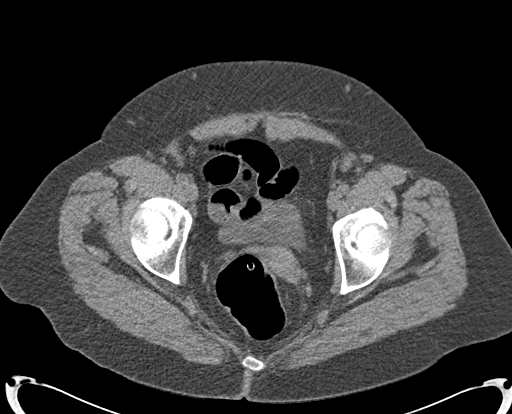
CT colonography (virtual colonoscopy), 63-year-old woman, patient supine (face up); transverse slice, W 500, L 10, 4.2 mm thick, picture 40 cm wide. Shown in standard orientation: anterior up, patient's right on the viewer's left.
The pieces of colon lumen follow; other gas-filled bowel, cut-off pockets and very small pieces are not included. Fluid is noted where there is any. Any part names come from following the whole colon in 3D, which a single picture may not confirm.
In pixels: boxes by their left, top, right and bottom edges, outlines as x,y pairs in turn, points as (x, y).
The slice lies about 13 cm below the iliac crests. Colon lumen: one piece.
Rectum, near the midline, at outline (247,257,255,259,262,269,253,301,261,295,273,293,282,315,279,328,264,337,253,335,233,314,235,309,222,301,218,292,217,284,221,273,236,260): 3.0 cm wide.
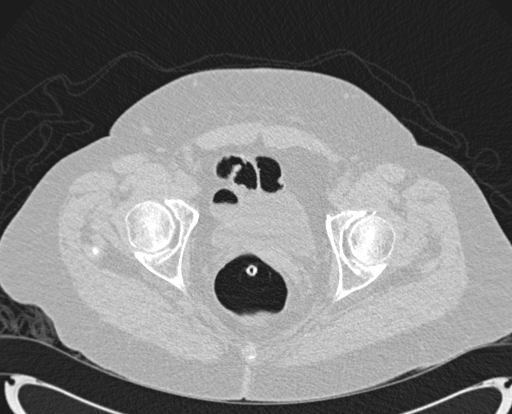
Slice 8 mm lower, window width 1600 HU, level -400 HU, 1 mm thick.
The open lumen of the colon shows in one place.
Rectum, near the midline, at (l=215, t=256, r=286, b=312): 4.2 cm wide.
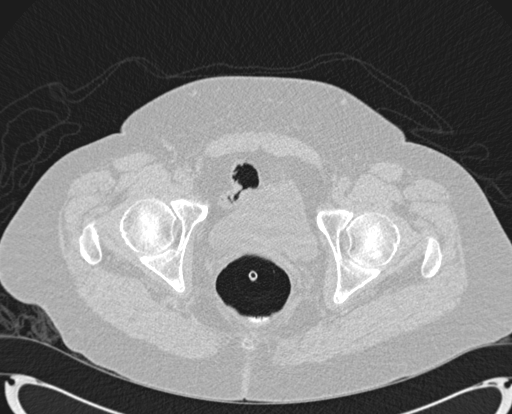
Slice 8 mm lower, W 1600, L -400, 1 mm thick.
The open lumen of the colon shows in one place.
Rectum, near the midline, at (l=216, t=256, r=289, b=323): 4.5 cm wide, fluid fills about 5%, tagged bright, near 220 HU, up to 7 mm deep, fluid at (l=244, t=315, r=269, b=323).